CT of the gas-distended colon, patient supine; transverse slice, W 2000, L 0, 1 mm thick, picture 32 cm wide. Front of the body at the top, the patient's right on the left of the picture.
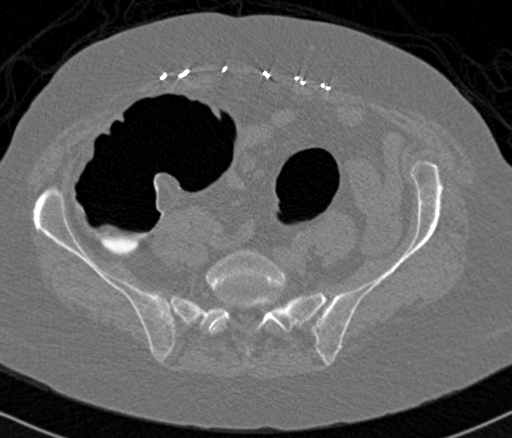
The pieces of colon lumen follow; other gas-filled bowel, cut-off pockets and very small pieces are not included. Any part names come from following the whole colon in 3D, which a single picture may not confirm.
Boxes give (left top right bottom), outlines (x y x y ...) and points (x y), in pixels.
Height: about 4 cm below the top of the iliac crests. The open lumen of the colon shows in 2 places.
1. Colon, on the patient's right: outline (166 94 207 106 219 121 222 112 228 115 235 132 228 166 216 179 194 191 184 189 166 171 155 172 152 186 159 215 144 236 145 230 105 221 92 225 76 197 75 187 94 157 96 139 102 134 110 135 112 124 122 123 124 113 136 102); 4.8 cm wide; gas-filled; some tagged residue lies along the wall.
2. Colon, on the patient's left: (276 148 338 222); 3.6 cm wide; no fluid.
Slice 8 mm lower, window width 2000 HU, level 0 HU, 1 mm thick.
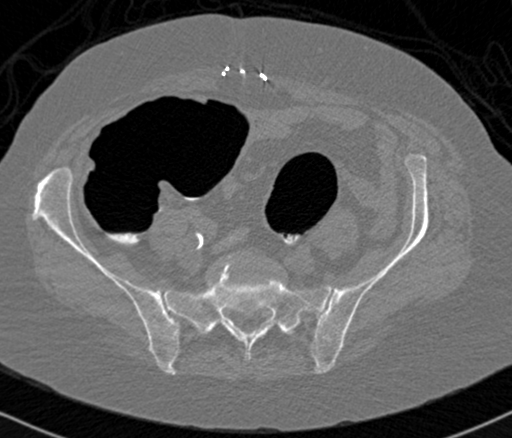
Colon lumen: 2 pieces.
1. Colon, on the patient's right: outline (162 97 203 105 212 100 233 106 244 117 247 133 231 167 199 199 188 201 168 180 158 180 157 209 150 224 140 231 135 242 120 242 107 236 85 202 84 187 96 168 90 150 105 126); 5.3 cm wide; under 5% fluid, tagged bright, near 710 HU, up to 8 mm deep, fluid at (183 195 199 201) and (107 231 140 243).
2. Colon, on the patient's left: (265 153 336 244); 3.8 cm wide; fluid fills about 5%, tagged bright, near 310 HU, up to 8 mm deep, fluid at (278 232 300 244).
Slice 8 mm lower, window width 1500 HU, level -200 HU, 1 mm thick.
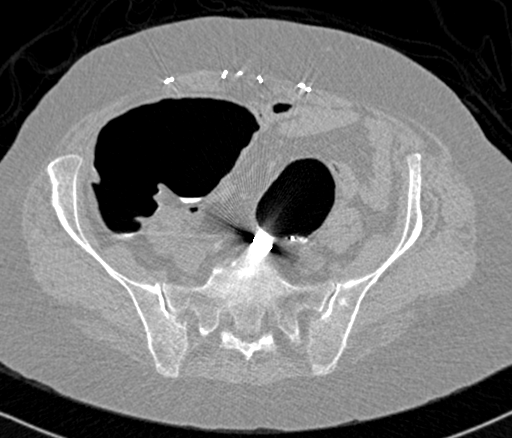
2 separate pieces of colon lumen.
1. Colon, on the patient's right: outline (184 98 220 100 243 107 258 128 240 149 228 172 200 200 184 202 167 185 158 182 157 191 151 196 157 206 153 212 134 216 139 227 132 231 133 235 118 237 106 224 92 185 101 181 94 164 98 136 111 120 132 109 164 99); 5.7 cm wide; under 5% fluid, tagged (840 HU), up to 4 mm deep, fluid at (179 196 202 202) and (115 231 133 237).
2. Colon, on the patient's left: outline (305 159 316 160 328 170 334 185 333 201 320 225 307 234 305 240 291 240 290 233 282 236 278 233 281 230 276 220 282 211 281 205 273 205 274 210 270 208 262 220 256 213 262 197 282 172 291 163); 3.6 cm wide; a little fluid, tagged bright, near 360 HU, up to 5 mm deep, fluid at (290 234 306 241).